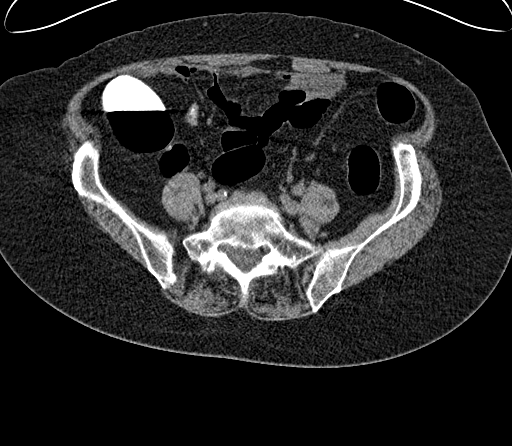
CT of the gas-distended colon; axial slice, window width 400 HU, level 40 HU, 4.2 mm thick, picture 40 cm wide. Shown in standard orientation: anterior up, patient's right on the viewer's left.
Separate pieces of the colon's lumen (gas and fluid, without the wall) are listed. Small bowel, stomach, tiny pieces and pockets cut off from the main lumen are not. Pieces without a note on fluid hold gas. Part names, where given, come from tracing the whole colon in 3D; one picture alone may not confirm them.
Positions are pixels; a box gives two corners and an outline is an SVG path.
Patient prone (face down): fluid settles along the front wall.
Height: about 4 cm below the iliac crests. The open lumen of the colon shows in 4 places.
1. Colon, on the patient's right: x1=105 y1=76 x2=173 y2=150; 4.1 cm wide; about 45% fluid, contrast-tagged, about 770 HU, up to 30 mm deep, fluid at x1=105 y1=76 x2=164 y2=113.
2. Colon, near the midline: x1=213 y1=148 x2=263 y2=182; 2.2 cm wide.
3. Colon, on the patient's left: x1=349 y1=147 x2=378 y2=192; 2.2 cm wide.
4. Colon, on the patient's left: x1=379 y1=85 x2=413 y2=121; 2.6 cm wide.